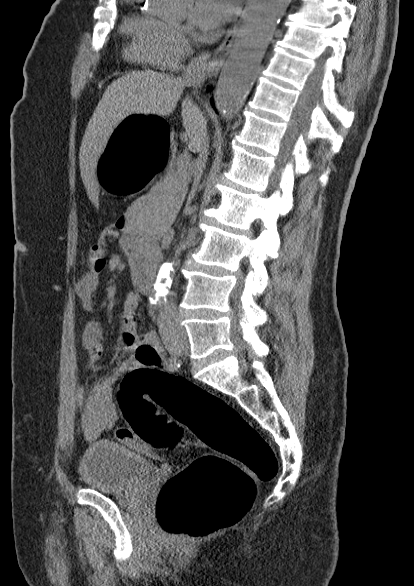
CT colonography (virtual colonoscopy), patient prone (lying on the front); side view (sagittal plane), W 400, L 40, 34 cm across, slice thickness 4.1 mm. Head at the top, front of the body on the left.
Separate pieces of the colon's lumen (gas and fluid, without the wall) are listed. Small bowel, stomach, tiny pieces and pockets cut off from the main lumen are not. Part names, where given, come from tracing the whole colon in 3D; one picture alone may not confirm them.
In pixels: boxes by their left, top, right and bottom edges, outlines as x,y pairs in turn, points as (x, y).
The plane lies 1 cm right of the midline. 3 separate pieces of colon lumen.
| Part | Place | Width | Content |
| --- | --- | --- | --- |
| hepatic flexure | (l=99, t=116, r=168, b=191) | 4.7 cm | no fluid |
| sigmoid colon near the rectum | outline (140,370,180,377,234,411,270,450,275,461,274,473,269,478,261,477,240,458,211,446,148,391,139,398,154,409,154,417,165,418,166,426,174,426,177,434,160,446,143,438,119,401,125,377) | 3.4 cm | gas-filled, no fluid |
| rectum | (l=157, t=457, r=254, b=534) | 5.6 cm | gas only |